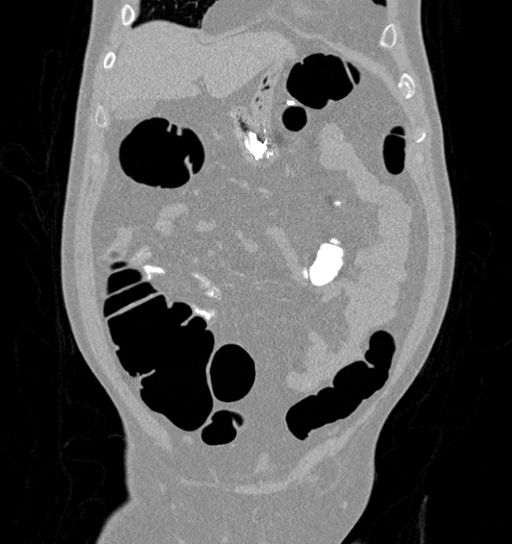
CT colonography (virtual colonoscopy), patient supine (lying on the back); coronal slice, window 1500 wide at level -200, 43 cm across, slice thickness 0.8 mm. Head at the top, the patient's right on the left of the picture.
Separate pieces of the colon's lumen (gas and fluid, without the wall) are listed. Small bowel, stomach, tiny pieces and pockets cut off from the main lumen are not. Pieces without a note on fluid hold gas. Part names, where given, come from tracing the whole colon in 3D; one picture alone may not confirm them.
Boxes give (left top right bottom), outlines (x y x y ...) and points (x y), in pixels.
13 separate pieces of colon lumen.
1. Ascending colon near the cecum, on the patient's right: outline (143 283 149 284 155 291 150 292 145 296 134 300 105 315 104 307 107 299 125 290 128 290 131 287); 1.2 cm wide.
2. Ascending colon, on the patient's right: outline (127 269 136 270 140 276 139 280 133 283 126 284 109 292 109 277 114 273); 1.3 cm wide.
3. Cecum near the ascending colon, on the patient's right: outline (160 295 167 309 174 303 183 303 191 310 179 324 181 327 200 317 206 325 204 330 213 338 204 368 212 405 202 424 193 430 177 426 146 404 141 396 141 382 156 370 131 375 117 355 120 346 110 331 111 318); 5.3 cm wide; gas, with bright residue at its wall.
4. Hepatic flexure, on the patient's right: (120 118 203 187); 4.8 cm wide.
5. Sigmoid colon, on the patient's right: outline (221 410 226 410 237 414 241 419 241 423 240 424 232 416 231 425 235 431 234 437 225 443 209 444 203 440 202 432 213 422 212 417 214 414); 2.0 cm wide.
6. Sigmoid colon, near the midline: (210 344 254 401); 3.6 cm wide.
7. Transverse colon, on the patient's left: (283 107 305 130); 1.9 cm wide.
8. Sigmoid colon near the descending colon, on the patient's left: outline (379 331 390 335 394 347 382 385 346 416 312 428 302 439 296 436 286 420 289 409 309 396 316 396 324 388 333 388 337 373 356 361 374 368 365 355 370 348 371 336); 3.0 cm wide.
9. Transverse colon, on the patient's left: (287 54 352 108); 3.7 cm wide.
10. Transverse colon, on the patient's left: outline (323 244 333 244 339 247 342 251 342 262 336 274 330 281 318 285 304 278 302 269 304 267 309 267 317 259 318 252); 2.1 cm wide; fluid-filled, almost no gas, tagged (1050 HU).
11. Transverse colon, on the patient's left: (348 63 358 83); 0.5 cm wide.
12. Descending colon, on the patient's left: (384 136 404 173); 1.6 cm wide.
13. Descending colon, on the patient's left: (391 127 403 134); 0.6 cm wide.